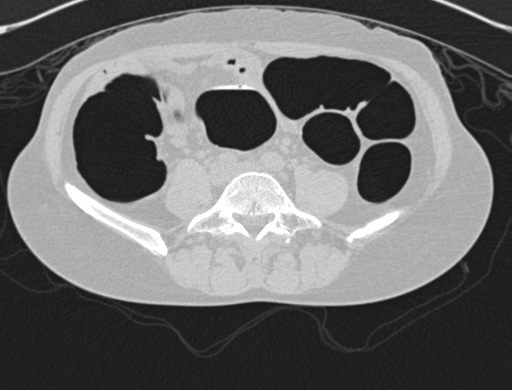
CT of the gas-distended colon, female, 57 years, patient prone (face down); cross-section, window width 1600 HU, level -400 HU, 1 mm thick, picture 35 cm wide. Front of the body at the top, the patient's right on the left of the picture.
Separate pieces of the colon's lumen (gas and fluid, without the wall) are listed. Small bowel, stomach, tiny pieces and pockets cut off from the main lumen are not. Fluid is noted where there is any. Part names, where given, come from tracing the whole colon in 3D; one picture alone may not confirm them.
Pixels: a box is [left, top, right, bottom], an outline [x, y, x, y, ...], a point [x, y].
The slice lies about 1 cm below the iliac crests. The open lumen of the colon shows in 6 places.
1. Ascending colon, on the patient's right: [73, 75, 165, 201]; 4.9 cm wide.
2. Ascending colon, on the patient's right: [126, 65, 151, 74]; 0.7 cm wide; filled with fluid, not tagged, about 30 HU.
3. Sigmoid colon, near the midline: [196, 85, 275, 149]; 4.2 cm wide; about 5% fluid, tagged bright, near 340 HU, up to 4 mm deep, fluid at [214, 85, 254, 90].
4. Transverse colon, on the patient's left: outline [320, 56, 367, 62, 387, 72, 388, 83, 396, 82, 409, 95, 414, 114, 411, 131, 403, 137, 373, 139, 364, 135, 357, 116, 370, 101, 365, 99, 353, 109, 348, 105, 344, 109, 325, 108, 320, 103, 297, 118, 283, 113, 264, 83, 266, 68, 280, 58]; 3.7 cm wide.
5. Sigmoid colon, on the patient's left: [303, 113, 359, 163]; 3.1 cm wide.
6. Junction of the sigmoid and descending colon, on the patient's left: [358, 143, 410, 201]; 3.3 cm wide.